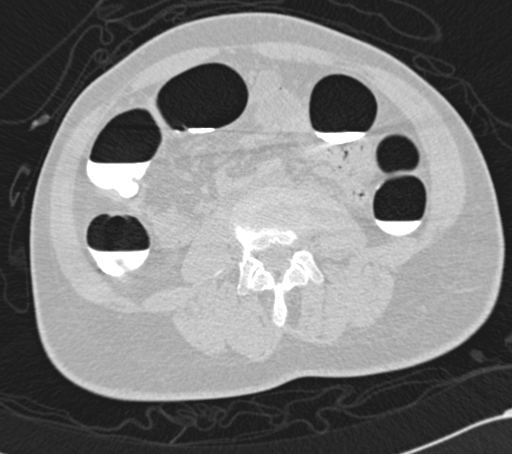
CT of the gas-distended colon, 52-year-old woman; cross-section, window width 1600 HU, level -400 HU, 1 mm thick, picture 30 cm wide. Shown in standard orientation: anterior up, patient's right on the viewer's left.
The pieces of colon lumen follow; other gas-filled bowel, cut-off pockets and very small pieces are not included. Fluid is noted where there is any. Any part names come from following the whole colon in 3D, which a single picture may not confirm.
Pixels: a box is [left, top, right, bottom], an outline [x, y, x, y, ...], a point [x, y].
The fluid lies against the posterior wall of the bowel, so the patient is supine (face up).
Height: about 3 cm above the iliac crests. The open lumen of the colon shows in 6 places.
1. Colon, on the patient's right: [88, 215, 148, 275]; 3.1 cm wide; about 40% fluid, tagged bright, near 910 HU, up to 18 mm deep, fluid at [90, 246, 147, 275].
2. Colon, on the patient's right: [89, 109, 160, 197]; 3.4 cm wide; about 35% fluid, contrast-tagged, about 940 HU, up to 23 mm deep, fluid at [89, 158, 149, 197].
3. Colon, on the patient's right: [158, 64, 247, 132]; 3.8 cm wide; a little fluid, contrast-tagged, about 1500 HU, up to 4 mm deep, fluid at [188, 127, 214, 132].
4. Colon, on the patient's left: [310, 75, 376, 143]; 3.7 cm wide; fluid fills about 15%, tagged bright, near 2230 HU, up to 9 mm deep, fluid at [315, 129, 364, 143].
5. Colon, on the patient's left: [374, 177, 424, 235]; 2.9 cm wide; fluid fills about 20%, tagged bright, near 930 HU, up to 11 mm deep, fluid at [376, 218, 419, 235].
6. Colon, on the patient's left: [377, 136, 417, 171]; 1.9 cm wide.
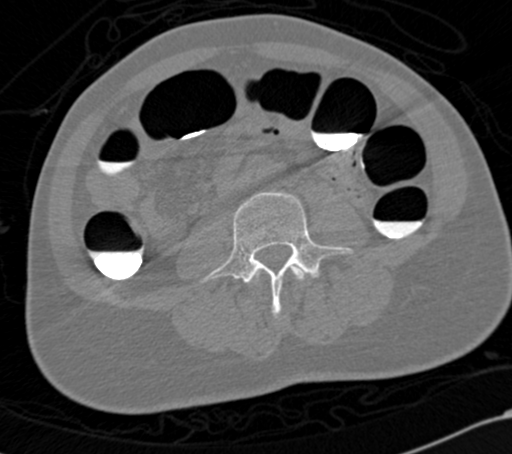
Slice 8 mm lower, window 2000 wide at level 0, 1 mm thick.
The open lumen of the colon shows in 7 places.
1. Colon, on the patient's right: [85, 212, 140, 279]; 2.8 cm wide; 45% of it is fluid, tagged bright, near 2620 HU, up to 21 mm deep, fluid at [90, 244, 140, 279].
2. Colon, on the patient's right: [98, 130, 137, 173]; 1.9 cm wide; about 30% fluid, tagged bright, near 890 HU, up to 9 mm deep, fluid at [98, 158, 133, 173].
3. Colon, on the patient's right: [140, 70, 235, 138]; 3.7 cm wide; a little fluid, tagged (1660 HU), fluid at [181, 129, 206, 138].
4. Colon, near the midline: [247, 69, 319, 119]; 2.4 cm wide.
5. Colon, on the patient's left: [312, 78, 375, 151]; 3.3 cm wide; about 25% fluid, tagged (3070 HU), up to 13 mm deep, fluid at [312, 129, 363, 151].
6. Colon, on the patient's left: [363, 126, 425, 184]; 3.2 cm wide.
7. Colon, on the patient's left: [373, 187, 426, 238]; 2.7 cm wide; 35% of it is fluid, tagged (920 HU), up to 12 mm deep, fluid at [373, 218, 422, 238].
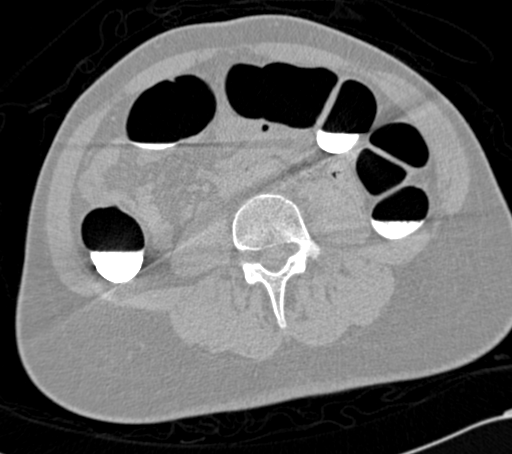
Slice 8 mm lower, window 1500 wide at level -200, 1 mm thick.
7 separate pieces of colon lumen.
1. Colon, on the patient's right: [82, 207, 143, 282]; 3.2 cm wide; about 45% fluid, contrast-tagged, about 2820 HU, up to 25 mm deep, fluid at [91, 241, 141, 282].
2. Colon, on the patient's right: [127, 75, 215, 149]; 3.4 cm wide; 5% of it is fluid, tagged (690 HU), up to 6 mm deep, fluid at [131, 140, 175, 149].
3. Colon, near the midline: [226, 63, 336, 127]; 3.4 cm wide.
4. Colon, on the patient's left: outline [349, 80, 365, 86, 372, 94, 375, 102, 374, 117, 368, 130, 361, 132, 348, 150, 329, 152, 320, 146, 318, 132, 323, 130, 342, 85]; 2.4 cm wide; 30% of it is fluid, contrast-tagged, about 3070 HU, up to 15 mm deep, fluid at [318, 128, 360, 153].
5. Colon, on the patient's left: outline [365, 149, 401, 168, 405, 172, 403, 178, 379, 193, 371, 193, 357, 171, 358, 159]; 2.0 cm wide.
6. Colon, on the patient's left: outline [398, 123, 413, 127, 420, 135, 427, 149, 427, 158, 424, 164, 414, 166, 370, 141, 371, 135, 377, 129, 388, 124]; 2.0 cm wide.
7. Colon, on the patient's left: [372, 187, 427, 239]; 2.5 cm wide; 35% of it is fluid, tagged (920 HU), up to 13 mm deep, fluid at [372, 218, 423, 239].